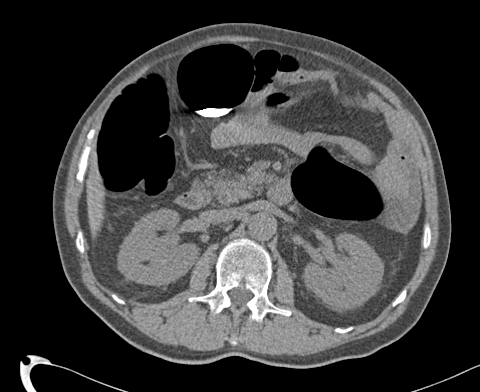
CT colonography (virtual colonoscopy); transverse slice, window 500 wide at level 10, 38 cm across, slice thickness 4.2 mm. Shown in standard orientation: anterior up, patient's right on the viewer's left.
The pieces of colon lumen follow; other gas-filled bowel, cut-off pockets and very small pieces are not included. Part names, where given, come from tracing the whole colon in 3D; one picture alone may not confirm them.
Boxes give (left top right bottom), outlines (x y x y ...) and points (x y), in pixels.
The fluid lies against the posterior wall of the bowel, so the patient is supine (lying on the back).
The slice lies about 8 cm above the iliac crests. 3 separate pieces of colon lumen.
Colon, on the patient's right, at (98 79 173 192): 4.8 cm wide, no fluid. Colon, near the midline, at (178 46 252 115): 5.2 cm wide, fluid fills about 5%, tagged bright, near 2480 HU, up to 7 mm deep, fluid at (198 107 229 115). Colon, on the patient's left, at (292 150 378 217): 4.2 cm wide, no fluid.